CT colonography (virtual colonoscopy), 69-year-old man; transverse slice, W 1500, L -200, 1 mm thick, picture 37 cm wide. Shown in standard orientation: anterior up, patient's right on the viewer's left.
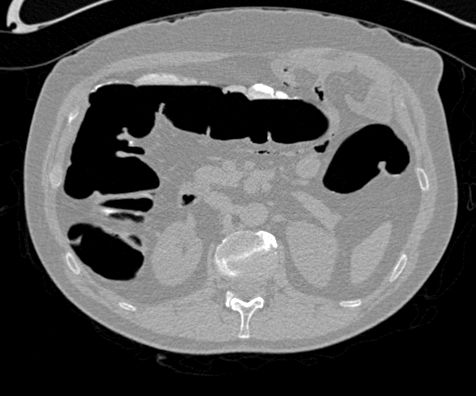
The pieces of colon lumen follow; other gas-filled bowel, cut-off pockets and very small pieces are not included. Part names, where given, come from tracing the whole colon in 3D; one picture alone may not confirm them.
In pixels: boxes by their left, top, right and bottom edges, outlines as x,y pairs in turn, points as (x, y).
Patient prone: fluid settles along the front wall.
Level: about 9 cm above the top of the iliac crests. 4 separate pieces of colon lumen.
Colon, across the midline, at outline (148,74,203,80,224,95,227,88,262,83,311,104,327,126,315,138,293,142,275,141,269,130,263,142,248,135,214,138,209,125,205,133,175,126,161,101,146,134,134,136,123,126,115,135,143,153,114,152,144,163,158,185,115,193,94,189,81,198,68,194,67,170,90,94,111,81,130,85): 4.0 cm wide, fluid fills about 10%, near 200 HU, up to 11 mm deep, fluid at (l=131, t=74, r=207, b=87) and (l=226, t=83, r=294, b=100). Colon, on the patient's right, at outline (77,224,99,228,112,237,116,235,115,238,140,252,142,262,133,276,128,279,105,277,85,263,72,247,81,243,83,235,74,238,68,236,70,228): 3.1 cm wide, no fluid. Colon, on the patient's right, at (l=103, t=198, r=151, b=210): 1.0 cm wide, gas-filled, no fluid. Colon, on the patient's left, at outline (374,124,388,127,405,146,408,154,405,167,398,173,392,173,386,169,387,162,379,160,376,165,378,172,361,187,348,192,327,187,323,179,342,143,364,127): 3.4 cm wide, no fluid.